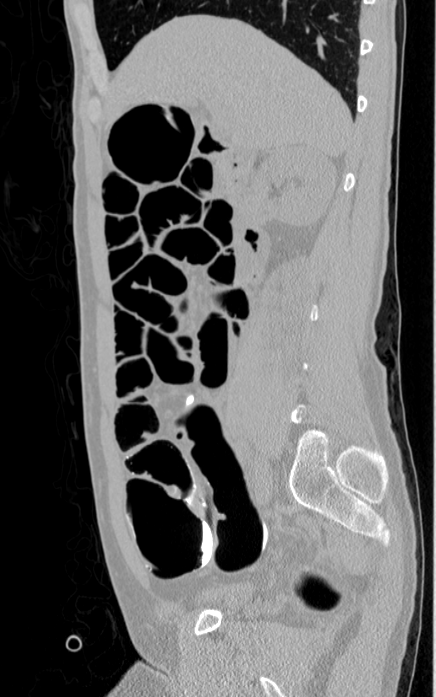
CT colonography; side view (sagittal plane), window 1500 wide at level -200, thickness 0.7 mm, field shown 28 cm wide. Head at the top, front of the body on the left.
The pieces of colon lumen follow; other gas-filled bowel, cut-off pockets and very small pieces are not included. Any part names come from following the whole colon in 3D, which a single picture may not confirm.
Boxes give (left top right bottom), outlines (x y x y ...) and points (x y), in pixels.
The fluid lies against the posterior wall of the bowel, so the patient is supine (lying on the back).
The plane lies 5 cm right of the midline. Colon lumen: 4 pieces.
Right colic (hepatic) flexure at (108 104 193 183): 4.3 cm wide, gas-filled, no fluid. Cecum at (127 479 212 577): 4.1 cm wide, about 10% fluid, tagged (1260 HU), up to 11 mm deep, fluid at (196 515 212 566). Sigmoid colon at outline (201 406 211 408 215 414 222 438 240 468 249 502 258 521 264 521 267 527 265 547 255 560 228 571 216 561 220 544 218 522 226 520 227 515 219 512 214 489 193 458 196 443 189 437 185 423 194 409): 3.0 cm wide, under 5% fluid, tagged (660 HU), up to 5 mm deep, fluid at (260 521 267 550). Rectum at (302 579 337 609): 1.5 cm wide, no fluid.